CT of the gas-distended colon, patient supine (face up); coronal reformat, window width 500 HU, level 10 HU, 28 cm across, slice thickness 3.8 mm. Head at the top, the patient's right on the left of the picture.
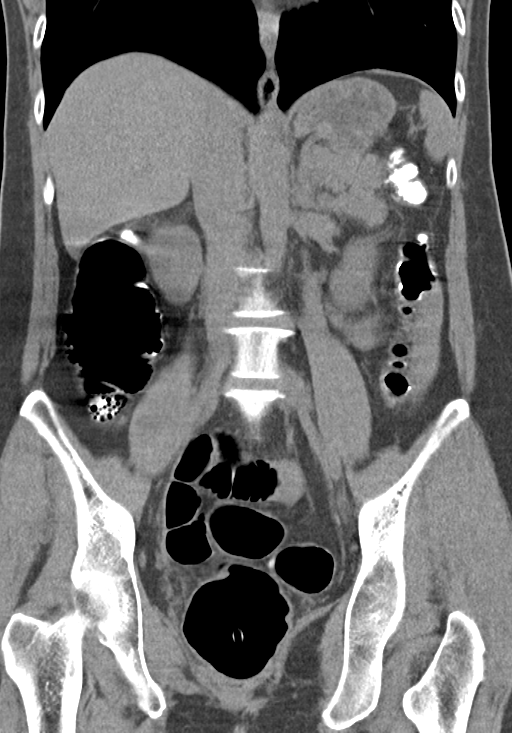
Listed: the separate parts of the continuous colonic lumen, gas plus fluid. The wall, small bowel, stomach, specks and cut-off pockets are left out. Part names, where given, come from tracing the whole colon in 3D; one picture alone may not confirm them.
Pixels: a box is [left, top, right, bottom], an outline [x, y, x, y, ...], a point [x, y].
Colon lumen: 7 pieces.
Cecum near the ascending colon, on the patient's right, at outline [104, 241, 122, 243, 135, 253, 141, 277, 132, 278, 127, 284, 134, 288, 144, 285, 152, 301, 151, 311, 158, 315, 150, 316, 157, 319, 159, 349, 156, 352, 150, 346, 150, 352, 130, 354, 136, 361, 142, 361, 132, 366, 148, 367, 144, 382, 134, 391, 119, 383, 128, 383, 128, 376, 131, 379, 127, 387, 135, 385, 132, 376, 138, 374, 137, 368, 132, 372, 125, 366, 128, 374, 119, 372, 115, 378, 84, 374, 87, 366, 82, 359, 73, 357, 76, 345, 65, 327, 66, 317, 75, 315, 82, 260, 88, 250]: 4.2 cm wide, almost all gas. Rectum, near the midline, at [184, 568, 286, 676]: 4.9 cm wide, no fluid. Sigmoid colon, near the midline, at [213, 509, 281, 556]: 2.4 cm wide, gas only. Sigmoid colon, near the midline, at [277, 547, 331, 592]: 2.0 cm wide, gas-filled, no fluid. Sigmoid-descending junction, on the patient's left, at [386, 375, 405, 393]: 0.8 cm wide, gas-filled, no fluid. Descending colon, on the patient's left, at outline [407, 164, 413, 165, 416, 168, 417, 172, 415, 176, 409, 178, 408, 183, 404, 186, 404, 188, 423, 190, 424, 195, 420, 199, 420, 201, 407, 201, 406, 199, 404, 199, 399, 192, 399, 187, 397, 183, 391, 179, 394, 171, 397, 168, 400, 168, 402, 165]: 0.9 cm wide, filled with fluid, tagged (1400 HU). Descending colon, on the patient's left, at [400, 260, 432, 297]: 1.4 cm wide, gas, with bright residue at its wall.